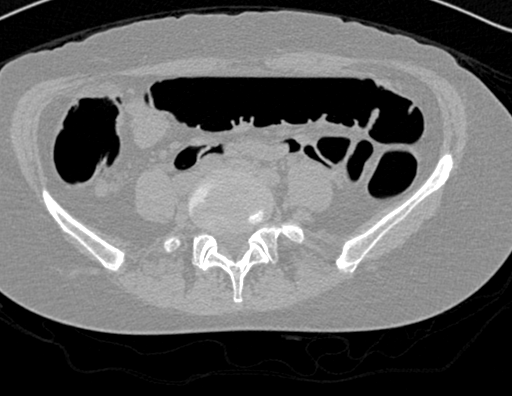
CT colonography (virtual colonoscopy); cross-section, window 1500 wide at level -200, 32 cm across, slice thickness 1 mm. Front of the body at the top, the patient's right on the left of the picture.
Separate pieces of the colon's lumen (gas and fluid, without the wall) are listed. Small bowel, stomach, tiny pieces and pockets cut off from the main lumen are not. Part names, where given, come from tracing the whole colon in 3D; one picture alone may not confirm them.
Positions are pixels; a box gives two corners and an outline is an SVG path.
Position: prone (lying on the front), as the fluid layers on the anterior side.
The slice lies about 1 cm below the top of the iliac crests. The open lumen of the colon shows in 3 places.
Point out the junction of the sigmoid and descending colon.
On the patient's left, x1=369 y1=152 x2=416 y2=196, 2.3 cm wide, filled with gas.
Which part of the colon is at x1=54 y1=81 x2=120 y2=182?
Ascending colon, 3.2 cm wide, about 15% fluid, untagged (0 HU), up to 16 mm deep, fluid at x1=83 y1=81 x2=120 y2=105.
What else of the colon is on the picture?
Transverse colon, across the midline, outline M236 64H260L284 72L348 73L361 81L370 79L377 88L410 101L408 115L418 109L421 133L412 142L376 140L369 132L379 117L377 106L370 111L364 126L356 118L350 126L330 121L326 119L328 114L322 112L315 120L308 117L305 122L292 123L281 118L279 123L263 126L254 124L253 115L248 121L240 115L237 124L232 118L231 127L221 130L204 129L199 123L190 126L171 111L155 106L151 91L155 83L185 78L191 73L221 71Z, 3.4 cm wide, almost all gas.